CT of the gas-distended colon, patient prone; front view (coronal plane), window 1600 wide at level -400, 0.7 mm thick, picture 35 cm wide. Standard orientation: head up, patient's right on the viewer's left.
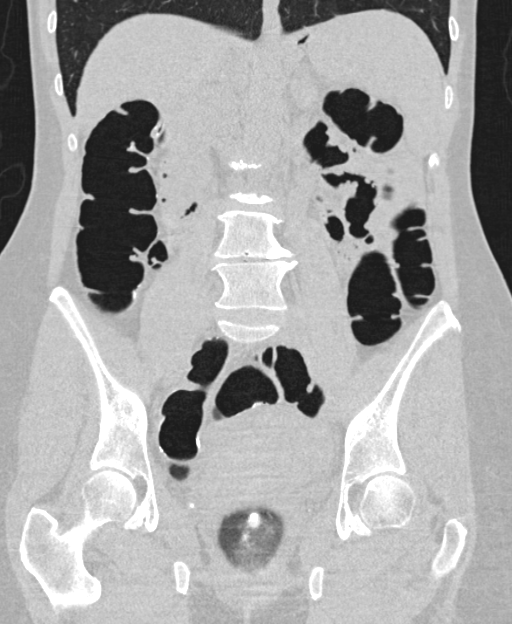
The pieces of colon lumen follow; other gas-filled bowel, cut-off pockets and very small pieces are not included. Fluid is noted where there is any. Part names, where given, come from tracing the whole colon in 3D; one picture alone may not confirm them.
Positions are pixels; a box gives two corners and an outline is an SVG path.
9 separate pieces of colon lumen.
Right colic (hepatic) flexure running into the ascending colon, on the patient's right, at x1=77 y1=101 x2=157 y2=310: 3.6 cm wide, gas-filled; some tagged residue lies along the wall. Sigmoid colon, on the patient's right, at x1=159 y1=390 x2=204 y2=458: 2.6 cm wide, gas-filled; some tagged residue lies along the wall. Sigmoid colon, on the patient's right, at x1=188 y1=342 x2=226 y2=384: 1.9 cm wide. Sigmoid colon, near the midline, at outline M242 368H253L261 372L270 380L277 397L273 403L256 399L247 408L226 416L218 409L216 398L231 373Z: 2.5 cm wide. Sigmoid colon, near the midline, at x1=263 y1=348 x2=271 y2=365: 0.7 cm wide. Sigmoid colon, on the patient's left, at outline M277 347L298 352L309 378L305 388L306 392L311 393L315 386L321 392V403L314 415H307L299 409L298 401H287L285 390L275 369L278 358Z: 2.0 cm wide. Descending colon, on the patient's left, at outline M347 89H357L368 96L367 111L380 102L390 105L401 116L400 136L392 147L384 151L374 150L372 145L377 139L375 135H371L364 145L358 143L326 113L323 108L330 92L336 91L340 95Z: 2.4 cm wide. Descending colon near the sigmoid colon, on the patient's left, at x1=348 y1=253 x2=400 y2=344: 2.9 cm wide. Transverse colon, on the patient's left, at x1=394 y1=210 x2=433 y2=305: 2.0 cm wide.